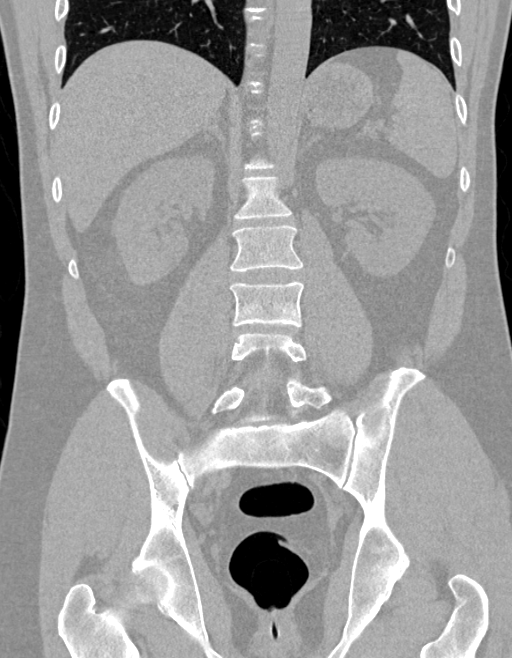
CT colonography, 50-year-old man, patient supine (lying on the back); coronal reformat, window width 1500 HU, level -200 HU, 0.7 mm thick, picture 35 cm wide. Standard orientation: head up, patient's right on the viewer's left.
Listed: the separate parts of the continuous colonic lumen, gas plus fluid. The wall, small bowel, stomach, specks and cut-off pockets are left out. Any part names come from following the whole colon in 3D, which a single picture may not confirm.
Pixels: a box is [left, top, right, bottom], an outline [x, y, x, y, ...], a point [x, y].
The open lumen of the colon shows in 2 places.
Rectum, near the midline, at [230, 532, 307, 607]: 3.9 cm wide, gas only. Upper rectum or lowest sigmoid colon, near the midline, at [240, 483, 312, 516]: 2.2 cm wide, filled with gas.